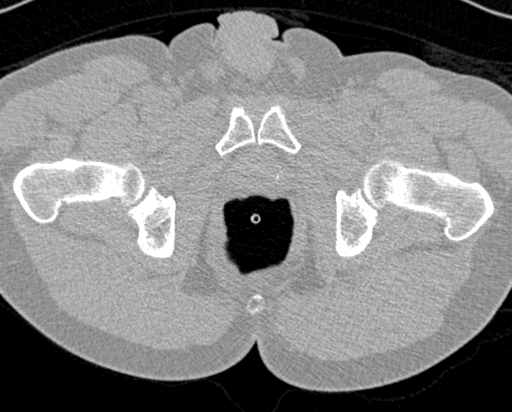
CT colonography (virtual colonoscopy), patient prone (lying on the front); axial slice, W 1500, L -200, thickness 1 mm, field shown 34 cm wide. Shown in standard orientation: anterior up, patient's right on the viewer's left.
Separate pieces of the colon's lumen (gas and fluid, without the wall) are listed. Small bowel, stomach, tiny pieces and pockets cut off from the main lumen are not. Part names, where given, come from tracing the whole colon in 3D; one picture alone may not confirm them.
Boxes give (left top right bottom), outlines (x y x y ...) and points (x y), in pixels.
The slice lies about 16 cm below the iliac crests. One piece of colon lumen.
1. Rectum, near the midline: (224 196 292 272); 4.2 cm wide; gas-filled, no fluid.